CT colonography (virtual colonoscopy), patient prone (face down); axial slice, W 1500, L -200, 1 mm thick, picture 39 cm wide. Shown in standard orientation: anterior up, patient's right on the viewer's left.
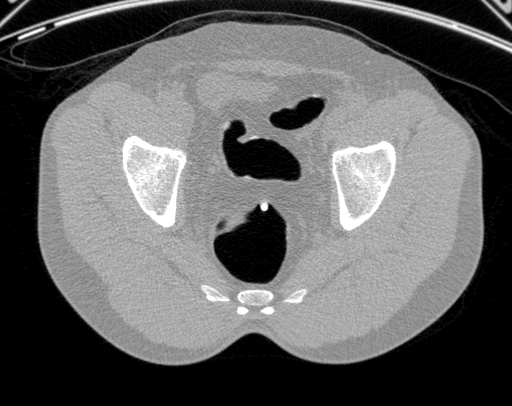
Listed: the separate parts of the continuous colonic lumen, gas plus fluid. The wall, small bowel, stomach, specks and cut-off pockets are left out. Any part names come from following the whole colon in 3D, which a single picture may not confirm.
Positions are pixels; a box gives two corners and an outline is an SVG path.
Level: about 11 cm below the iliac crests. The open lumen of the colon shows in 3 places.
1. Rectum, near the midline: x1=214 y1=205 x2=285 y2=282; 4.3 cm wide; gas-filled; some tagged residue lies along the wall.
2. Sigmoid colon near the rectum, near the midline: outline M236 121L240 122L244 129V132L235 138L237 142L245 144L259 139L275 142L297 161V178H260L249 173L239 175L233 171L228 164L223 143L225 132Z; 2.8 cm wide; gas only.
3. Sigmoid colon, on the patient's left: outline M310 98H317L321 100L323 106L316 116L303 123L301 126L283 128L275 125L271 121V116L274 113L283 109L294 110L300 102Z; 1.5 cm wide; filled with gas.
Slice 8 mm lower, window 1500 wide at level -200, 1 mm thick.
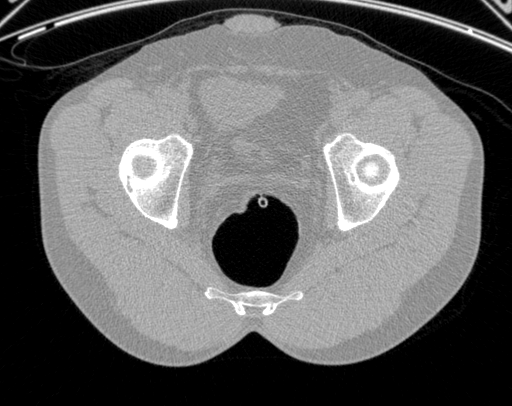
One piece of colon lumen.
1. Rectum, near the midline: x1=213 y1=197 x2=297 y2=286; 5.4 cm wide; gas only.
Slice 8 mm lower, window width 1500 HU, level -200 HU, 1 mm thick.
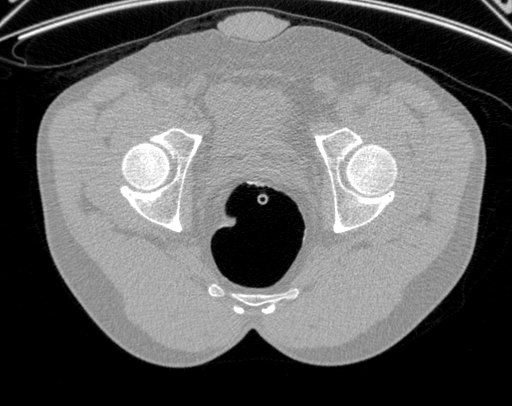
One piece of colon lumen.
1. Rectum, near the midline: x1=211 y1=182 x2=303 y2=286; 5.2 cm wide; gas only.